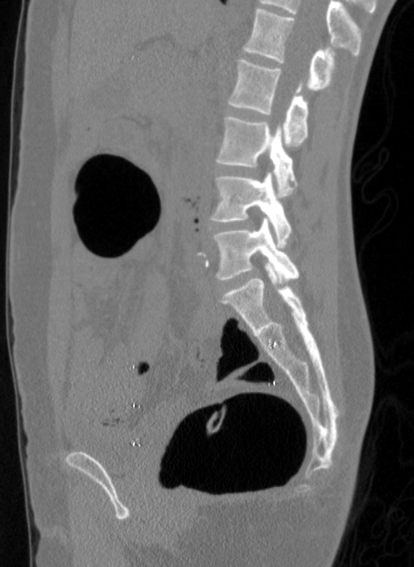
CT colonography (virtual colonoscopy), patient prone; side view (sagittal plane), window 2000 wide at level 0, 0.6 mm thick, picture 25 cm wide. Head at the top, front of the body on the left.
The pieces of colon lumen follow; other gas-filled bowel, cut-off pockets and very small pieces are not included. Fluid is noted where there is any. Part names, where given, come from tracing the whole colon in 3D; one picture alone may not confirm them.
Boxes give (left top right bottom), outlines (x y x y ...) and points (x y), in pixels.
The plane lies in the midline. The open lumen of the colon shows in 2 places.
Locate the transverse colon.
(74 155 159 256), 4.7 cm wide.
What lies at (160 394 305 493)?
Rectum, 5.1 cm wide.